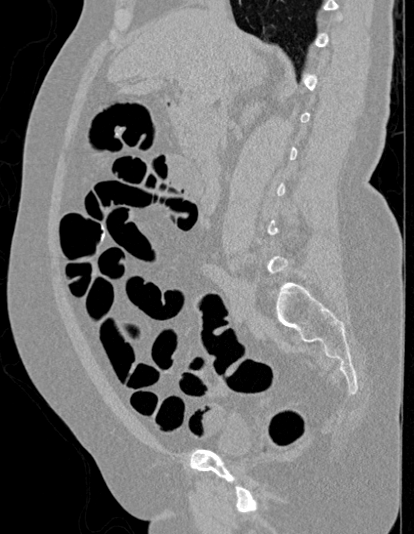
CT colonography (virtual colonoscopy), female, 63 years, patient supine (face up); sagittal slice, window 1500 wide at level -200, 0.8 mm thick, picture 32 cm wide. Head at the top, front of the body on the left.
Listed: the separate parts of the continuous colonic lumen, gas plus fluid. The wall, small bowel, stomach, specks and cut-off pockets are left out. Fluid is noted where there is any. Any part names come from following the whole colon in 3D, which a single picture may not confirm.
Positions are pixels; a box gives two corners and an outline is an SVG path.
The plane lies 3 cm right of the midline. The open lumen of the colon shows in 5 places.
1. Transverse colon: x1=60 y1=213 x2=101 y2=258; 2.8 cm wide; gas-filled; some tagged residue lies along the wall.
2. Right colic (hepatic) flexure: x1=89 y1=104 x2=152 y2=151; 2.0 cm wide.
3. Sigmoid colon: outline M210 294L219 297L227 312L222 318L227 323L215 327L211 333L219 336L231 329L235 339L243 347L242 355L220 374L214 366L217 357L208 352L202 338L204 322L200 305L203 298Z; 2.1 cm wide.
4. Sigmoid colon: x1=226 y1=360 x2=272 y2=392; 2.4 cm wide.
5. Rectum: x1=269 y1=411 x2=303 y2=444; 2.4 cm wide.